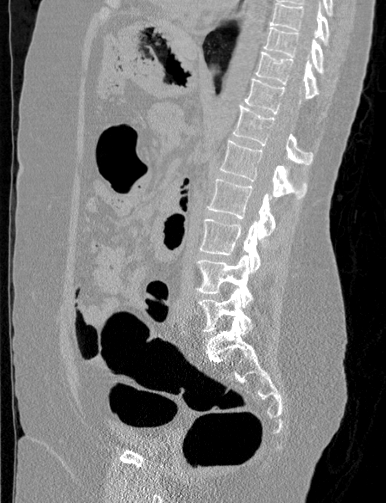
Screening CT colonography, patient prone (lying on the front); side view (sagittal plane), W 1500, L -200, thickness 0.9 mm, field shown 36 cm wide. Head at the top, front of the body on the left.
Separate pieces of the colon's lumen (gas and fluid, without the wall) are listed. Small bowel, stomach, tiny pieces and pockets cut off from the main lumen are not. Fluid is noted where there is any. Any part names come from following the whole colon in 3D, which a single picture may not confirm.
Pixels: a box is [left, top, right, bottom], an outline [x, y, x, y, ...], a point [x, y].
The plane lies 1 cm right of the midline. Colon lumen: 4 pieces.
1. Loop of colon: [96, 125, 146, 192]; 3.7 cm wide.
2. Loop of colon: outline [120, 312, 135, 316, 145, 325, 146, 343, 157, 338, 167, 341, 196, 370, 221, 384, 224, 395, 231, 390, 240, 396, 242, 405, 221, 408, 215, 404, 197, 410, 185, 401, 182, 386, 175, 394, 150, 389, 131, 376, 115, 373, 102, 356, 101, 334, 108, 319]; 4.6 cm wide.
3. Loop of colon: [110, 383, 176, 426]; 3.3 cm wide.
4. Loop of colon: [183, 413, 261, 466]; 4.8 cm wide.